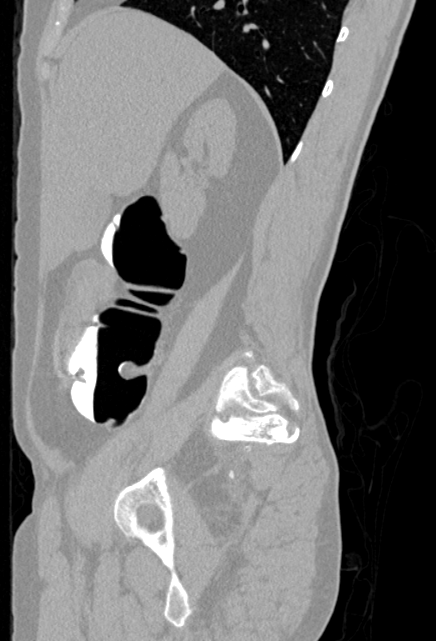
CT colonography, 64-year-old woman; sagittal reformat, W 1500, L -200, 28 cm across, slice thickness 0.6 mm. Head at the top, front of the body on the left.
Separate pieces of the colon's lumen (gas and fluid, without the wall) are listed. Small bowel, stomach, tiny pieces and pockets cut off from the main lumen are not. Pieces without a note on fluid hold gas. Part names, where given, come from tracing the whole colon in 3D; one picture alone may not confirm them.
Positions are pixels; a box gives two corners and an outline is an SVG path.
Position: prone (face down), as the fluid layers on the anterior side.
The plane lies 5 cm right of the midline. Colon lumen: 4 pieces.
1. Cecum: x1=69 y1=309 x2=160 y2=424; 3.0 cm wide; 25% of it is fluid, tagged (1260 HU), up to 20 mm deep, fluid at x1=69 y1=326 x2=99 y2=421.
2. Right colic (hepatic) flexure running into the ascending colon: x1=101 y1=196 x2=185 y2=288; 4.1 cm wide; fluid fills about 10%, tagged bright, near 990 HU, fluid at x1=101 y1=214 x2=122 y2=266.
3. Ascending colon running into the cecum: x1=117 y1=300 x2=155 y2=311; 0.3 cm wide.
4. Ascending colon near the right colic (hepatic) flexure: x1=130 y1=290 x2=172 y2=304; 0.8 cm wide.